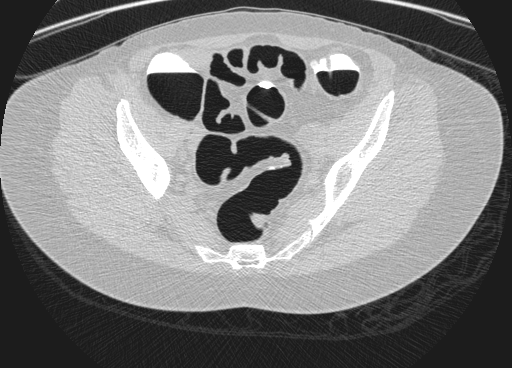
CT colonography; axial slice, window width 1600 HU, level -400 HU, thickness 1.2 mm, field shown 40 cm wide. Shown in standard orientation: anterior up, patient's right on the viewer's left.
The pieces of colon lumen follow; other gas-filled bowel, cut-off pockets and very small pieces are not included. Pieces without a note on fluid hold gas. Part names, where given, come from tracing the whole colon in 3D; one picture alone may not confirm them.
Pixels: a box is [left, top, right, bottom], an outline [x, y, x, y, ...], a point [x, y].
Patient prone: fluid settles along the anterior wall.
Level: about 9 cm below the top of the iliac crests. The open lumen of the colon shows in 5 places.
Cecum, on the patient's right, at [148, 53, 202, 119]: 3.8 cm wide, fluid fills about 30%, contrast-tagged, about 1050 HU, up to 17 mm deep, fluid at [148, 53, 195, 74]. Sigmoid colon near the rectum, across the midline, at outline [207, 135, 228, 139, 234, 155, 238, 153, 237, 142, 253, 136, 277, 138, 297, 152, 301, 168, 291, 190, 277, 199, 269, 213, 248, 214, 253, 226, 261, 231, 256, 238, 231, 241, 225, 237, 218, 226, 219, 210, 256, 176, 289, 167, 290, 154, 270, 154, 244, 165, 231, 178, 228, 175, 232, 169, 224, 167, 219, 181, 208, 183, 196, 168, 196, 153]: 2.6 cm wide. Sigmoid colon, near the midline, at [247, 86, 283, 117]: 1.9 cm wide, gas, with bright residue at its wall. Sigmoid colon, near the midline, at [247, 108, 266, 125]: 0.7 cm wide. Sigmoid colon, on the patient's left, at [316, 54, 358, 95]: 2.9 cm wide, about 45% fluid, tagged bright, near 1060 HU, up to 16 mm deep, fluid at [316, 54, 358, 73].